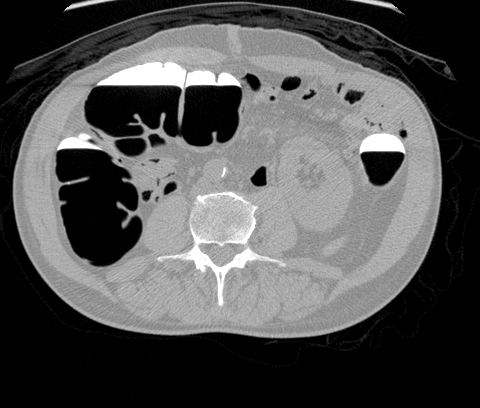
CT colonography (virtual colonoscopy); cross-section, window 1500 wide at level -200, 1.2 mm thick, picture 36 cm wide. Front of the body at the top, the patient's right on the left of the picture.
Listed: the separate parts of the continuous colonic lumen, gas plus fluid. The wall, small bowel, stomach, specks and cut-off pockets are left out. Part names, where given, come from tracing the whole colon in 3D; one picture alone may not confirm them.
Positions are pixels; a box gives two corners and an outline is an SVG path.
Position: prone (face down), as the fluid layers on the anterior side.
Height: about 2 cm above the iliac crests. Colon lumen: 4 pieces.
Ascending colon, on the patient's right, at x1=56 y1=134 x2=141 y2=265: 4.1 cm wide, fluid fills about 5%, contrast-tagged, about 1120 HU, up to 13 mm deep, fluid at x1=59 y1=134 x2=99 y2=150. Transverse colon, on the patient's right, at x1=85 y1=62 x2=241 y2=145: 4.5 cm wide, fluid fills about 25%, tagged (1050 HU), up to 20 mm deep, fluid at x1=97 y1=62 x2=238 y2=88. Transverse colon near the right colic (hepatic) flexure, on the patient's right, at x1=116 y1=139 x2=144 y2=155: 1.2 cm wide, filled with gas. Descending colon, on the patient's left, at x1=360 y1=133 x2=404 y2=184: 3.0 cm wide, 40% of it is fluid, contrast-tagged, about 1130 HU, up to 16 mm deep, fluid at x1=360 y1=133 x2=404 y2=154.